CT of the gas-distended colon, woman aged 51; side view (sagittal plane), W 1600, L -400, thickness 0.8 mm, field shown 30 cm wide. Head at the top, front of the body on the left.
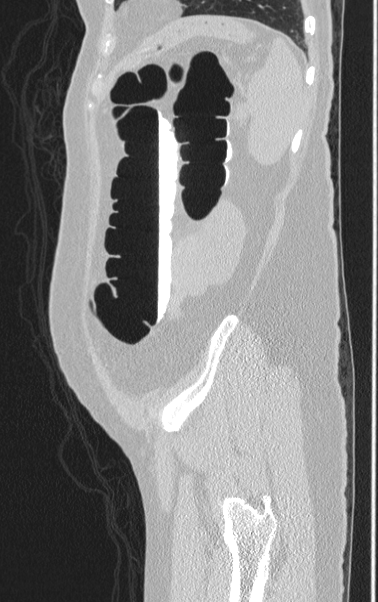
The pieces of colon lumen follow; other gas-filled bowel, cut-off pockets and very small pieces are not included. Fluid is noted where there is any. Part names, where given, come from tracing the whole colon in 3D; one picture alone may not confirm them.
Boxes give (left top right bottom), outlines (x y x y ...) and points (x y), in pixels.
Position: supine (lying on the back), as the fluid layers on the back side.
The plane lies 10 cm left of the midline. 5 separate pieces of colon lumen.
1. Loop of colon: (95 105 176 343); 4.7 cm wide; 20% of it is fluid, tagged bright, near 1320 HU, up to 16 mm deep, fluid at (156 112 176 319).
2. Loop of colon: (111 65 166 103); 2.1 cm wide.
3. Loop of colon: (113 106 126 117); 0.6 cm wide.
4. Loop of colon: (170 65 181 80); 0.9 cm wide.
5. Loop of colon: (174 52 233 219); 3.4 cm wide; gas-filled; some tagged residue lies along the wall.